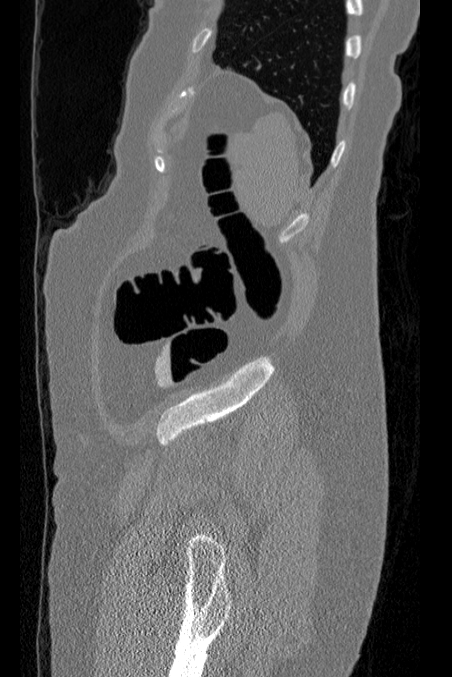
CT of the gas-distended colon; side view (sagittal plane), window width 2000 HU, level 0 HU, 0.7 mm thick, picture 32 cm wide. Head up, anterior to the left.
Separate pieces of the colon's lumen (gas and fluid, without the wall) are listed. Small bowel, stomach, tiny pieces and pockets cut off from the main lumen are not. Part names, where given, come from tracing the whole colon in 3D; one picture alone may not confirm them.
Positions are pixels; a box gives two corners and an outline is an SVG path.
Position: prone (face down), as the fluid layers on the anterior side.
The plane lies 12 cm left of the midline. 6 separate pieces of colon lumen.
1. Transverse colon: outline M212 248L217 249L214 254H226V269L232 276L235 307L226 319L207 305L204 309L212 321L205 318L197 323L194 315H190V320L183 313L186 326L168 336L141 343H125L119 338L114 319L117 291L124 282L137 295L141 290L136 277L142 279L154 273L162 285V271H167L179 285L180 269L185 266L192 283L197 285L203 268L194 267L192 256Z; 3.6 cm wide; gas-filled, no fluid.
2. Sigmoid colon: outline M209 328L219 329L225 333L227 340L223 351L217 352L204 362L190 356L188 361L198 368L189 371L180 380L158 382L155 372L156 361L168 342L180 335H186L190 330Z; 2.2 cm wide; 25% of it is fluid, contrast-tagged, about 350 HU, up to 14 mm deep, fluid at x1=155 y1=342 x2=174 y2=382.
3. Descending colon near the splenic flexure: x1=203 y1=159 x2=230 y2=192; 1.9 cm wide; gas only.
4. Descending colon running into the splenic flexure: x1=208 y1=135 x2=225 y2=154; 1.2 cm wide; no fluid.
5. Descending colon: x1=208 y1=192 x2=237 y2=214; 1.4 cm wide; gas only.
6. Descending colon: outline M237 213L244 214L261 237L263 250L270 255L278 271L279 295L274 310L266 318L261 317L247 301L244 281L229 250L227 238L218 224L220 219Z; 2.5 cm wide; filled with gas.